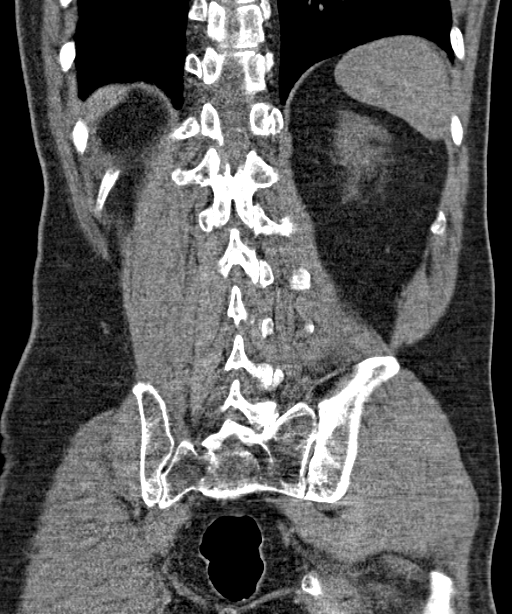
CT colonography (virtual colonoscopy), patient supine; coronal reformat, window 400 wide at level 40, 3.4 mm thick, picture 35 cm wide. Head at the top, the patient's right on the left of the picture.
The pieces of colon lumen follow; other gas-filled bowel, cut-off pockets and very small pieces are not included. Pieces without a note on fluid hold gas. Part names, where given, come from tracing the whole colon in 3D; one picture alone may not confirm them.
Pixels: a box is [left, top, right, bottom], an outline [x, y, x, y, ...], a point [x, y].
One piece of colon lumen.
1. Rectum, near the midline: [201, 518, 261, 599]; 3.4 cm wide.